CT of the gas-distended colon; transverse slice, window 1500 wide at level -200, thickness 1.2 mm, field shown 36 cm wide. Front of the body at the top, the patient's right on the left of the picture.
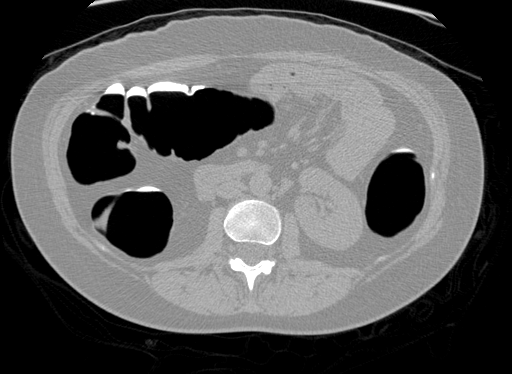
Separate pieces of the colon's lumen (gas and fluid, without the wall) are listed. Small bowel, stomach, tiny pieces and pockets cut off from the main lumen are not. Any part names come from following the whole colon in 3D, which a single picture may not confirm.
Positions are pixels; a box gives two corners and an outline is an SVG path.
The fluid lies against the anterior wall of the bowel, so the patient is prone (face down).
Level: about 8 cm above the top of the iliac crests. The open lumen of the colon shows in 5 places.
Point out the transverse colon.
On the patient's right, x1=67 y1=113 x2=134 y2=183, 3.6 cm wide, gas only; on the patient's right, outline M157 82L190 88L205 86L249 100L255 98L271 107L273 117L270 123L238 133L200 159L186 160L172 147L169 154L163 155L134 130L128 96L123 97L121 118L97 107L105 91L115 83L126 92L132 87L146 89Z, 4.9 cm wide, 10% of it is fluid, contrast-tagged, about 1180 HU, up to 12 mm deep, fluid at x1=105 y1=82 x2=204 y2=98.
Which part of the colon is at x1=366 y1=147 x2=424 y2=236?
Descending colon, 4.0 cm wide, under 5% fluid, tagged (360 HU), up to 5 mm deep, fluid at x1=394 y1=147 x2=411 y2=153.
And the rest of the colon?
Ascending colon, on the patient's right, x1=92 y1=196 x2=114 y2=218, 0.7 cm wide, filled with gas.
Ascending colon, on the patient's right, x1=106 y1=186 x2=172 y2=257, 4.4 cm wide, 5% of it is fluid, tagged (900 HU), up to 5 mm deep, fluid at x1=134 y1=186 x2=160 y2=192.